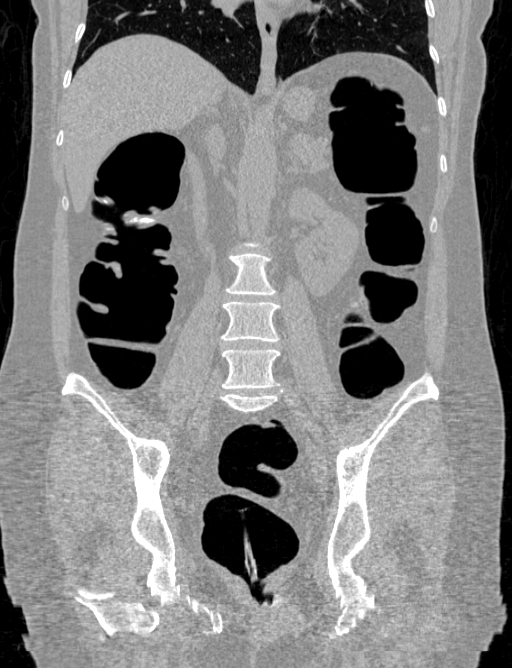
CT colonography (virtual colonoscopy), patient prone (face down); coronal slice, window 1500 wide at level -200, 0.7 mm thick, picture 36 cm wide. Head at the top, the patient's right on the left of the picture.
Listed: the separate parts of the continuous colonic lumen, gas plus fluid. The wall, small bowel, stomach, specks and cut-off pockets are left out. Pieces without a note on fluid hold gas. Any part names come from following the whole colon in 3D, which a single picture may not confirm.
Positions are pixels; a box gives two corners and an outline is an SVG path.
Colon lumen: 9 pieces.
1. Stretch from the right colic (hepatic) flexure to the upper cecum or lowest ascending colon, on the patient's right: outline M148 132L172 136L183 146L175 199L163 209L151 204L149 213L125 210L120 219L150 218L134 227L161 225L169 232L168 248L155 247L151 254L163 257L158 262L173 266L177 275L176 292L169 293L170 318L156 343L90 337L81 327L79 304L102 314L109 308L80 293L86 265L95 262L118 280L123 276L118 261L96 257L100 244L120 242L108 236L118 235L114 223L94 215V202L115 204L109 195L95 193L97 174L120 144Z; 5.0 cm wide; under 5% fluid, tagged (430 HU), fluid at x1=123 y1=219 x2=152 y2=226.
2. Cecum, on the patient's right: x1=88 y1=344 x2=154 y2=387; 2.8 cm wide.
3. Rectum, across the midline: outline M225 495L243 498L277 516L289 525L298 541L292 558L260 578L249 534L243 528L244 568L250 585L259 583L265 597L262 601L252 595L241 574L231 572L203 549L204 511L210 501Z; 3.2 cm wide; gas-filled; some tagged residue lies along the wall.
4. Rectosigmoid region, near the midline: x1=219 y1=425 x2=297 y2=496; 2.9 cm wide.
5. Descending colon running into the splenic flexure, on the patient's left: x1=329 y1=77 x2=416 y2=192; 5.4 cm wide.
6. Descending colon near the sigmoid colon, on the patient's left: x1=340 y1=327 x2=371 y2=346; 1.1 cm wide.
7. Sigmoid-descending junction, on the patient's left: x1=340 y1=338 x2=403 y2=398; 3.5 cm wide.
8. Descending colon, on the patient's left: x1=360 y1=272 x2=416 y2=321; 2.8 cm wide.
9. Descending colon, on the patient's left: x1=365 y1=196 x2=423 y2=265; 4.0 cm wide.